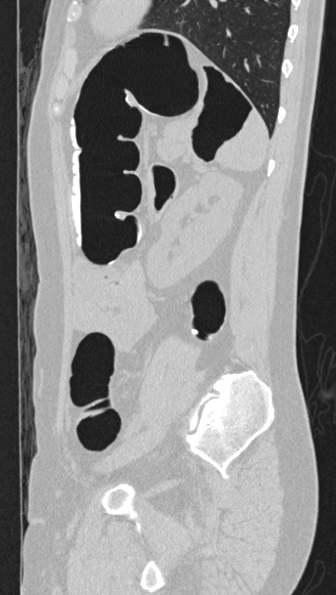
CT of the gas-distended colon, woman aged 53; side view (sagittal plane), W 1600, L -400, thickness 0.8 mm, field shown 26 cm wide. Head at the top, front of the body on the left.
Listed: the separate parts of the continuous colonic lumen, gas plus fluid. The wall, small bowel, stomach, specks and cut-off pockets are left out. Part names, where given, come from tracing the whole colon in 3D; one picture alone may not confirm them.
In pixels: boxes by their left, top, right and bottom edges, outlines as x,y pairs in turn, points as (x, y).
The fluid lies against the front wall of the bowel, so the patient is prone.
The plane lies 6 cm left of the midline. The open lumen of the colon shows in 5 places.
1. Sigmoid colon: (l=70, t=333, r=113, b=406); 3.1 cm wide; gas only.
2. Splenic flexure running into the transverse colon: outline (145,33,161,34,162,44,167,47,168,35,181,42,187,64,196,76,197,97,186,111,167,116,148,110,130,90,123,89,125,102,137,109,141,120,133,137,120,133,116,139,132,141,137,148,136,167,123,169,122,173,135,175,141,192,132,210,117,209,113,215,121,221,133,216,136,237,135,243,115,258,97,263,77,243,71,199,75,194,73,155,77,150,71,121,75,119,84,82,103,56); 4.8 cm wide; fluid fills about 5%, contrast-tagged, about 600 HU, up to 9 mm deep, fluid at (l=71, t=126, r=81, b=245).
3. Sigmoid colon: (l=77, t=409, r=120, b=450); 2.5 cm wide; gas only.
4. Sigmoid colon: (l=89, t=399, r=108, b=409); 0.5 cm wide; no fluid.
5. Descending colon: (l=192, t=282, r=224, b=338); 2.4 cm wide; gas, with bright residue at its wall.